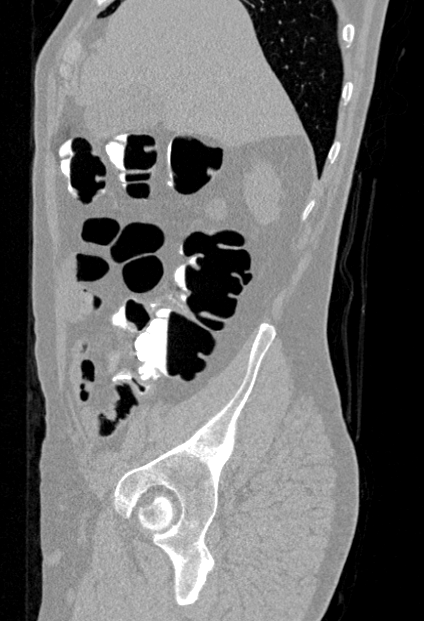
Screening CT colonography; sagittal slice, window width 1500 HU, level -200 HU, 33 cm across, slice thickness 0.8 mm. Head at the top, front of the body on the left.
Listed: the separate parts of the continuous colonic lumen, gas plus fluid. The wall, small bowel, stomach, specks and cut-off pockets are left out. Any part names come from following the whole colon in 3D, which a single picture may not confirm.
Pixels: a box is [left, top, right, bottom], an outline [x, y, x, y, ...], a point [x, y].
Patient prone: fluid settles along the front wall.
The plane lies 10 cm right of the midline. 6 separate pieces of colon lumen.
1. Transverse colon: outline [75, 138, 85, 139, 89, 144, 90, 154, 98, 157, 105, 171, 104, 174, 96, 173, 94, 175, 94, 180, 96, 182, 103, 181, 104, 186, 97, 189, 88, 202, 80, 199, 79, 191, 76, 188, 73, 189, 74, 194, 71, 194, 67, 177, 61, 170, 60, 148, 69, 139]; 2.6 cm wide; fluid fills about 25%, tagged bright, near 670 HU, up to 13 mm deep, fluid at [59, 139, 75, 194].
2. Right colic (hepatic) flexure: [106, 134, 156, 181]; 2.6 cm wide; about 40% fluid, tagged bright, near 800 HU, up to 18 mm deep, fluid at [106, 134, 128, 181].
3. Transverse colon near the right colic (hepatic) flexure: [127, 183, 148, 197]; 1.2 cm wide; filled with gas.
4. Cecum: [135, 311, 213, 379]; 4.3 cm wide; fluid fills about 45%, tagged bright, near 910 HU, up to 29 mm deep, fluid at [135, 311, 171, 375].
5. Ascending colon: [167, 138, 221, 194]; 3.0 cm wide; a little fluid, tagged (270 HU), up to 6 mm deep, fluid at [168, 177, 175, 183].
6. Ascending colon near the cecum: outline [227, 231, 240, 235, 243, 243, 218, 242, 215, 245, 219, 249, 245, 250, 249, 267, 243, 273, 251, 277, 244, 284, 238, 273, 229, 274, 237, 278, 241, 286, 237, 294, 226, 294, 236, 300, 230, 316, 219, 316, 206, 309, 197, 313, 200, 318, 222, 323, 220, 329, 213, 329, 200, 321, 182, 299, 174, 275, 184, 265, 195, 271, 201, 269, 200, 264, 191, 264, 189, 260, 205, 255, 184, 252, 184, 242, 191, 234, 199, 232, 210, 237]; 3.2 cm wide; fluid fills about 10%, tagged (690 HU), up to 14 mm deep, fluid at [189, 257, 198, 264] and [174, 266, 191, 300].